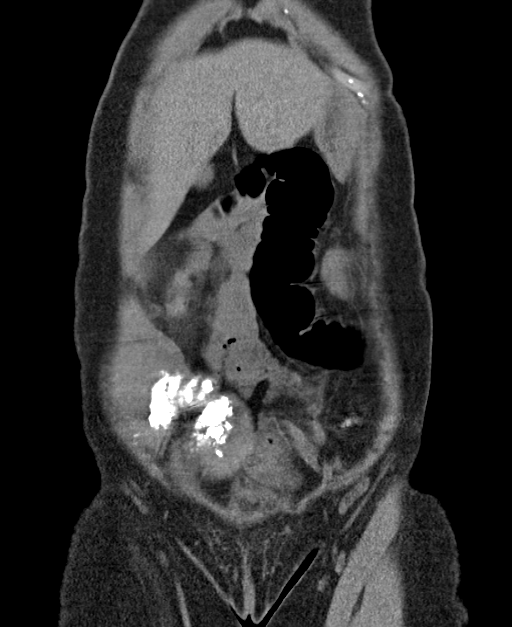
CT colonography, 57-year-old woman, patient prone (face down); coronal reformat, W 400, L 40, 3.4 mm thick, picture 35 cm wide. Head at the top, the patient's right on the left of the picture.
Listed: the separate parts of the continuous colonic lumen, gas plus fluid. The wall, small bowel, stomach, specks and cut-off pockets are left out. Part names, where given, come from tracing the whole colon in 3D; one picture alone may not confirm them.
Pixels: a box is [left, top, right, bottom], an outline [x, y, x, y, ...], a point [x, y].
5 separate pieces of colon lumen.
| Part | Side | Place | Width | Content |
| --- | --- | --- | --- | --- |
| ascending colon | on the patient's right | outline [154, 365, 169, 368, 167, 372, 175, 386, 164, 399, 168, 414, 166, 425, 156, 432, 162, 441, 159, 444, 144, 444, 131, 439, 121, 423, 125, 419, 141, 416, 148, 409, 140, 405, 142, 401, 140, 399, 125, 396, 123, 392, 159, 383, 160, 380, 152, 373, 137, 371, 139, 367] | 1.8 cm | fluid-filled, almost no gas, tagged (300 HU) |
| cecum | near the midline | outline [227, 395, 243, 400, 249, 413, 247, 420, 255, 442, 246, 467, 231, 475, 208, 476, 192, 475, 194, 471, 191, 469, 171, 466, 172, 462, 188, 454, 184, 444, 188, 437, 196, 430, 205, 432, 199, 427, 206, 408] | 3.5 cm | filled with fluid |
| transverse colon | near the midline | [244, 171, 261, 192] | 1.1 cm | gas only |
| transverse colon | near the midline | outline [293, 151, 309, 152, 320, 161, 331, 191, 323, 217, 313, 227, 314, 234, 306, 237, 311, 241, 310, 266, 299, 280, 285, 284, 304, 292, 309, 301, 308, 322, 293, 331, 296, 348, 281, 341, 254, 294, 256, 257, 265, 240, 267, 219, 273, 215, 270, 208, 274, 205, 268, 203, 267, 191, 273, 181, 287, 181, 278, 176, 269, 161] | 3.5 cm | gas-filled, no fluid |
| transverse colon | on the patient's left | [311, 325, 340, 359] | 1.7 cm | gas-filled, no fluid |